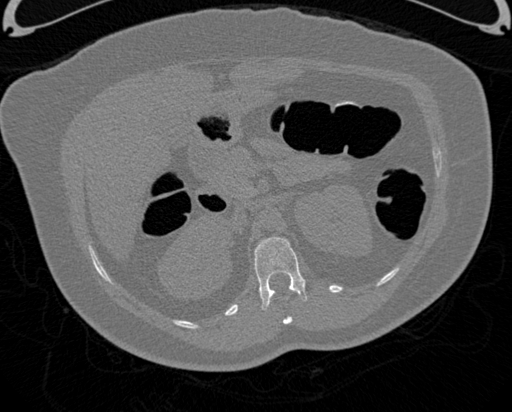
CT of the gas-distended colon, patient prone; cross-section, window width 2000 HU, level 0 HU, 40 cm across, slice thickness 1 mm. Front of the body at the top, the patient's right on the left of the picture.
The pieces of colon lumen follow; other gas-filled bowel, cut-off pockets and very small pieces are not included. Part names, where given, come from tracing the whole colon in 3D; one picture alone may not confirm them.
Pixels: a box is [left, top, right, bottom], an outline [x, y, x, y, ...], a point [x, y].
The slice lies about 12 cm above the iliac crests. Colon lumen: 4 pieces.
| Part | Side | Place | Width | Content |
| --- | --- | --- | --- | --- |
| right colic (hepatic) flexure | on the patient's right | [143, 192, 190, 234] | 2.6 cm | filled with gas |
| right colic (hepatic) flexure | on the patient's right | outline [167, 173, 173, 175, 179, 180, 182, 183, 182, 186, 153, 195, 152, 189, 154, 184, 158, 179] | 1.3 cm | no fluid |
| transverse colon near the splenic flexure | on the patient's left | [272, 101, 400, 157] | 3.7 cm | gas, with bright residue at its wall |
| descending colon | on the patient's left | [376, 170, 424, 238] | 2.6 cm | no fluid |